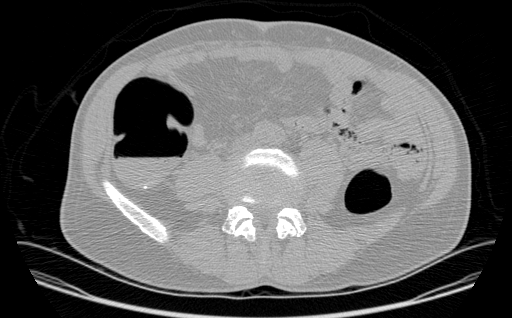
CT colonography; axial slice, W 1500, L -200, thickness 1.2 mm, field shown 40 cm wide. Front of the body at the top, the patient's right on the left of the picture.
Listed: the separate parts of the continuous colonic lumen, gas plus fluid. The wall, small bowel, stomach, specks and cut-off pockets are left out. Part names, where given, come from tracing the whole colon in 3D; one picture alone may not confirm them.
Positions are pixels; a box gives two corners and an outline is an SVG path.
The fluid lies against the back wall of the bowel, so the patient is supine.
Level: at the iliac crests. The open lumen of the colon shows in 2 places.
| Part | Side | Place | Width | Content |
| --- | --- | --- | --- | --- |
| ascending colon | on the patient's right | x1=113 y1=78 x2=192 y2=190 | 4.7 cm | about 25% fluid, untagged (70 HU), up to 28 mm deep, fluid at x1=113 y1=155 x2=183 y2=190 |
| sigmoid-descending junction | on the patient's left | x1=345 y1=170 x2=390 y2=213 | 3.0 cm | gas only |